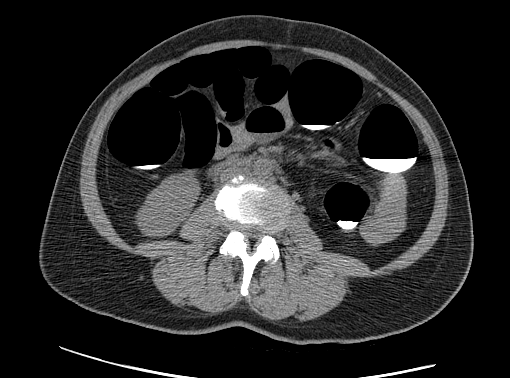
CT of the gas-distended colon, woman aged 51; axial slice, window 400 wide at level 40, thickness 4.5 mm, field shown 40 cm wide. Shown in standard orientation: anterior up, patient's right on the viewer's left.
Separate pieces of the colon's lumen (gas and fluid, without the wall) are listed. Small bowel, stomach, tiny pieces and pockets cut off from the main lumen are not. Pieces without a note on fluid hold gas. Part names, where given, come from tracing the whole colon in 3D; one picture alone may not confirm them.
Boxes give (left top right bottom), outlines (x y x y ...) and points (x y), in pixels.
Patient supine (face up): fluid settles along the back wall.
Height: about 3 cm above the iliac crests. 4 separate pieces of colon lumen.
1. Colon, on the patient's right: (109 89 179 168); 5.1 cm wide; under 5% fluid, contrast-tagged, about 530 HU, up to 5 mm deep, fluid at (135 163 159 168).
2. Colon, on the patient's left: (290 61 360 128); 4.8 cm wide; under 5% fluid, contrast-tagged, about 910 HU, up to 4 mm deep, fluid at (303 124 328 128).
3. Colon, on the patient's left: (325 183 364 227); 2.9 cm wide; fluid fills about 10%, tagged bright, near 2260 HU, up to 7 mm deep, fluid at (337 219 356 227).
4. Colon, on the patient's left: (361 106 416 172); 4.2 cm wide; 20% of it is fluid, tagged bright, near 1080 HU, up to 13 mm deep, fluid at (364 156 414 172).